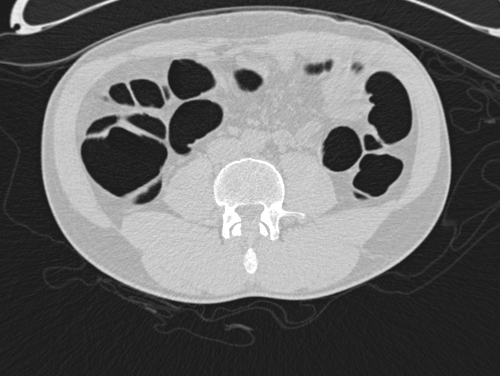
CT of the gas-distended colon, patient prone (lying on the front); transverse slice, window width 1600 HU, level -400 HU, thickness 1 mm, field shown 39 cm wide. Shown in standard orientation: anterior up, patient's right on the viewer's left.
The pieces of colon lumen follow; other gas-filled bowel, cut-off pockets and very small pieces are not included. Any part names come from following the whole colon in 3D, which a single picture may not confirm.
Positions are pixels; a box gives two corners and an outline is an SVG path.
Level: about 1 cm above the iliac crests. The open lumen of the colon shows in 7 places.
1. Ascending colon, on the patient's right: x1=81 y1=127 x2=166 y2=195; 4.6 cm wide; filled with gas.
2. Ascending colon, on the patient's right: outline M111 116L116 117L113 123L105 126L98 131L88 133L87 132L95 121Z; 0.8 cm wide; gas only.
3. Transverse colon, on the patient's right: outline M121 83L125 86L128 91L133 104L126 102H118L110 95L109 92L111 87Z; 1.3 cm wide; no fluid.
4. Upper cecum or lowest ascending colon, on the patient's right: outline M145 114L149 117L159 120L162 123L164 126L163 137H160L134 124L128 119L131 116H142Z; 1.1 cm wide; no fluid.
5. Transverse colon, on the patient's right: x1=130 y1=80 x2=163 y2=107; 1.8 cm wide; gas-filled, no fluid.
6. Ascending colon, on the patient's right: x1=137 y1=182 x2=160 y2=202; 0.7 cm wide; gas only.
7. Descending colon, on the patient's left: x1=353 y1=154 x2=402 y2=195; 2.6 cm wide; gas-filled, no fluid.